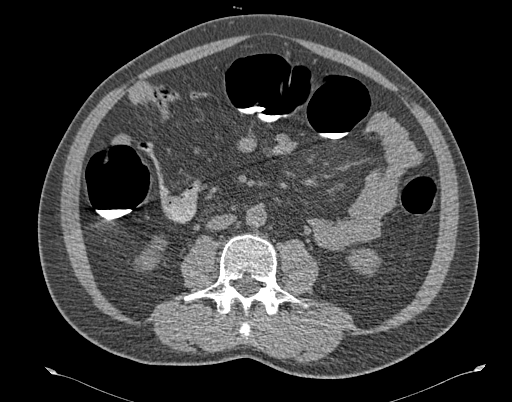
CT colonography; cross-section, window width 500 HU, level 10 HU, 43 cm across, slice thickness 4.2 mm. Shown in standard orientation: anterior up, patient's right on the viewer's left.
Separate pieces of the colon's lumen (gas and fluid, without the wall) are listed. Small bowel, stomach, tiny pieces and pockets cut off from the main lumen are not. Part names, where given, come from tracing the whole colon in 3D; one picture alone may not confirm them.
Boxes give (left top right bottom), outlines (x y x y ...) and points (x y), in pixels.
Patient supine: fluid settles along the back wall.
Height: about 6 cm above the iliac crests. Colon lumen: 4 pieces.
| Part | Side | Place | Width | Content |
| --- | --- | --- | --- | --- |
| ascending colon | on the patient's right | (86 146 148 218) | 4.3 cm | about 10% fluid, tagged bright, near 1970 HU, up to 9 mm deep, fluid at (97 208 130 218) |
| transverse colon | near the midline | (226 55 308 120) | 4.2 cm | about 10% fluid, tagged bright, near 960 HU, fluid at (239 102 282 120) |
| transverse colon | on the patient's left | (308 78 368 138) | 3.8 cm | fluid fills about 5%, tagged (1150 HU), up to 6 mm deep, fluid at (323 132 346 138) |
| descending colon | on the patient's left | (403 179 433 212) | 2.2 cm | no fluid |